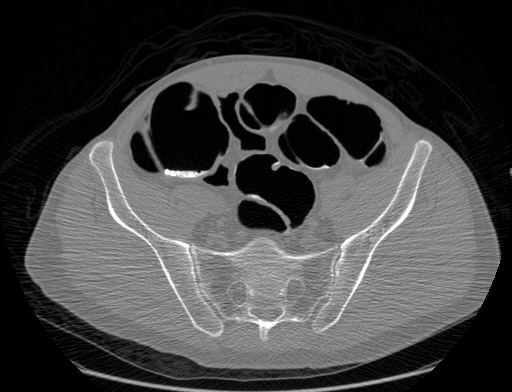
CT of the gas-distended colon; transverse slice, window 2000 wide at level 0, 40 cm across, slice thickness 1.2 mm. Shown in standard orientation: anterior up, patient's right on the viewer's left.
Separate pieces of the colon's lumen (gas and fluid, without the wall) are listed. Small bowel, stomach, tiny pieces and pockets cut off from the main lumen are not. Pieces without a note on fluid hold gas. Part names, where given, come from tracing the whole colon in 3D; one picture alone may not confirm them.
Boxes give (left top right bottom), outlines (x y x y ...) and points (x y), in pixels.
Position: supine (face up), as the fluid layers on the back side.
Height: about 8 cm below the iliac crests. The open lumen of the colon shows in 9 places.
Cecum near the ascending colon, on the patient's right, at outline (136 133 138 133 141 136 147 153 157 171 149 171 145 169 140 166 134 159 131 147 131 140 134 134): 1.1 cm wide. Cecum, on the patient's right, at (150 83 228 177): 5.0 cm wide, about 5% fluid, contrast-tagged, about 900 HU, up to 8 mm deep, fluid at (164 168 206 177). Sigmoid colon, near the midline, at outline (268 154 276 159 270 165 272 171 285 166 305 175 312 185 314 196 311 207 302 221 293 227 290 218 278 206 257 193 245 193 237 184 236 172 242 161 253 155): 3.2 cm wide, gas-filled; some tagged residue lies along the wall. Sigmoid colon near the rectum, near the midline, at (238 201 285 230): 1.9 cm wide. Sigmoid colon, near the midline, at (240 105 259 128): 0.7 cm wide. Sigmoid colon, near the midline, at (244 84 295 124): 2.5 cm wide. Sigmoid colon, on the patient's left, at outline (300 114 305 115 333 141 338 149 338 157 334 163 312 166 294 153 297 162 284 154 279 145 279 138 282 134 286 138 288 127 294 121 294 117): 2.8 cm wide. Sigmoid colon, on the patient's left, at outline (326 96 346 101 347 105 352 103 366 106 378 117 381 128 378 138 362 157 356 158 350 154 329 129 307 110 311 99): 3.5 cm wide. Sigmoid-descending junction, on the patient's left, at (365 142 384 165): 0.9 cm wide.